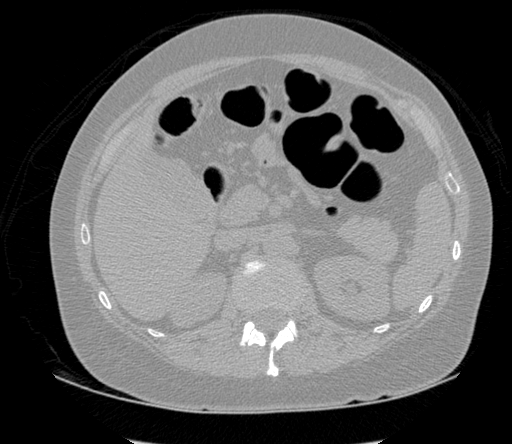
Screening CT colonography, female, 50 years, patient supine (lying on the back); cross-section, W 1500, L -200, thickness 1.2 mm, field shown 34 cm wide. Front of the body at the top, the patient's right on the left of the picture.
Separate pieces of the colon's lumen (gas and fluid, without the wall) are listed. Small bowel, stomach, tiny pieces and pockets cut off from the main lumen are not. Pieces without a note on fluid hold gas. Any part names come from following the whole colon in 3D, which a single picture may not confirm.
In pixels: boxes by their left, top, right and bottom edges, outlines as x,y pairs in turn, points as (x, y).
The slice lies about 11 cm above the top of the iliac crests. 6 separate pieces of colon lumen.
| Part | Side | Place | Width |
| --- | --- | --- | --- |
| right colic (hepatic) flexure | on the patient's right | (l=160, t=98, r=194, b=134) | 1.9 cm |
| transverse colon | near the midline | (l=221, t=86, r=263, b=126) | 2.2 cm |
| descending colon | on the patient's left | outline (326,113,336,115,341,127,329,137,322,152,336,151,346,142,357,155,340,180,331,187,317,186,308,181,288,159,283,148,283,137,292,123) | 2.7 cm |
| transverse colon | near the midline | (l=285, t=70, r=329, b=111) | 2.1 cm |
| descending colon | on the patient's left | (l=341, t=163, r=379, b=200) | 2.1 cm |
| transverse colon near the left colic (splenic) flexure | on the patient's left | (l=351, t=95, r=403, b=151) | 2.5 cm |